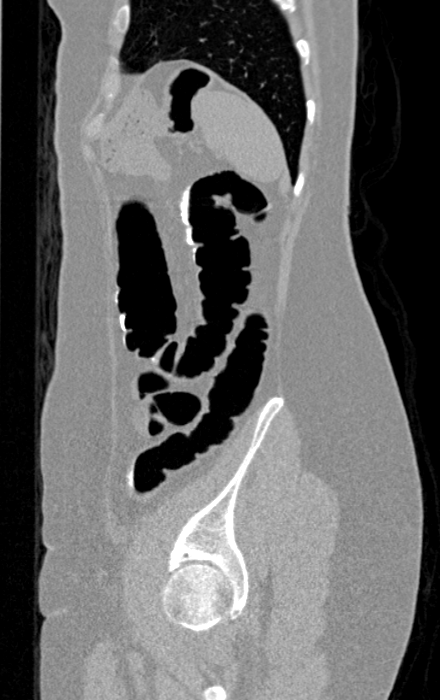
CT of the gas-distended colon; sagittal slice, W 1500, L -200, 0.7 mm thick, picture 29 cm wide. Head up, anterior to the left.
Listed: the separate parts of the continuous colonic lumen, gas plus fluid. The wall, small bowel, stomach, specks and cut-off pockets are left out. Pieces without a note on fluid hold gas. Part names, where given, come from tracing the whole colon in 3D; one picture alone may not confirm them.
Positions are pixels; a box gives two corners and an outline is an SVG path.
The fluid lies against the anterior wall of the bowel, so the patient is prone (face down).
The plane lies 10 cm left of the midline. Colon lumen: 4 pieces.
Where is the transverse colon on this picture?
x1=116 y1=202 x2=175 y2=357, 3.4 cm wide, gas-filled; some tagged residue lies along the wall; x1=160 y1=342 x2=176 y2=371, 0.8 cm wide; left colic (splenic) flexure running into the transverse colon, outline M223 171H233L250 183L266 202L261 209L251 212L237 209L230 192L210 195L214 208L222 207L233 214V229L237 233L229 239L242 236L247 241L249 263L240 269L249 272L250 280L244 287L245 299L230 304L237 313L224 335L223 350L212 358L207 370L192 376L179 375L177 366L188 339L197 338L191 331L208 323L202 304L206 296L199 279L203 267L196 262L197 249L204 243L187 241L180 205L187 187Z, 2.9 cm wide, about 5% fluid, contrast-tagged, about 710 HU, fluid at x1=180 y1=186 x2=194 y2=242.
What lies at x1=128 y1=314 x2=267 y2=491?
Descending colon near the sigmoid colon, 2.6 cm wide, a little fluid, contrast-tagged, about 420 HU, up to 5 mm deep, fluid at x1=128 y1=469 x2=135 y2=488.